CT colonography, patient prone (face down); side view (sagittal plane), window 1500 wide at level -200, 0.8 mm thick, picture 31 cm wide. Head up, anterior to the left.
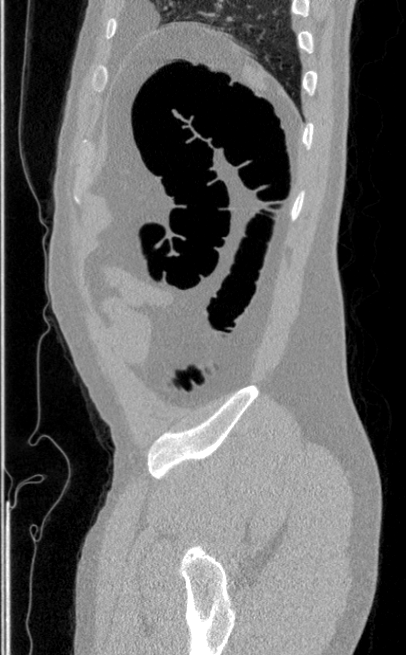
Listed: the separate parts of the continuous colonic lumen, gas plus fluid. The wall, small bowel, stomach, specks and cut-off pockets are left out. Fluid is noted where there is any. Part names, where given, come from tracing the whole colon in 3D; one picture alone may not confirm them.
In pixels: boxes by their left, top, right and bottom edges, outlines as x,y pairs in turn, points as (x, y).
The plane lies 10 cm left of the midline. 3 separate pieces of colon lumen.
1. Stretch from the descending colon to the transverse colon: outline (178,61,223,73,228,86,237,83,271,105,284,135,289,174,284,198,261,199,258,192,270,184,250,188,239,175,252,159,232,164,222,146,194,128,193,114,186,119,170,110,192,133,185,144,199,139,212,149,207,169,215,177,205,184,219,180,228,197,227,205,217,208,229,212,229,224,221,246,212,248,216,264,187,288,168,283,165,270,159,279,150,274,141,229,162,226,164,234,152,248,167,239,165,256,179,256,173,237,187,238,172,230,170,214,187,204,175,203,163,177,148,168,132,125,143,85); 4.7 cm wide.
2. Descending colon near the sigmoid colon: outline (190,367,191,369,192,368,199,371,199,376,202,379,202,381,196,382,192,378,189,378,188,381,190,386,186,389,177,381,179,379,178,374,180,371,187,371); 0.8 cm wide.
3. Descending colon: outline (257,214,267,216,272,223,261,266,253,281,254,291,247,305,232,320,233,326,223,328,229,331,217,329,209,320,207,308,211,299,218,296,224,280,231,273,242,240,248,236,248,223); 2.3 cm wide.